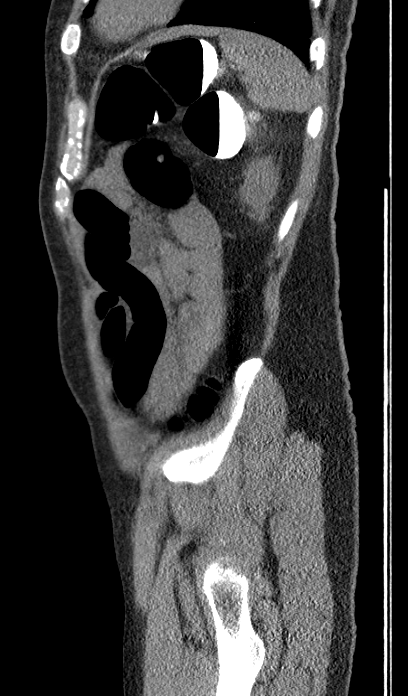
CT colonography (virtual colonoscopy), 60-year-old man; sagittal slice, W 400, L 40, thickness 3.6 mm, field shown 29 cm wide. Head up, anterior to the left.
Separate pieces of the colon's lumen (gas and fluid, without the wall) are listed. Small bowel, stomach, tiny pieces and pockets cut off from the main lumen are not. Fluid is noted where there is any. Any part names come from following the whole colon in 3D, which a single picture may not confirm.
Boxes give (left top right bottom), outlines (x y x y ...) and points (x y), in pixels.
Position: supine, as the fluid layers on the posterior side.
The plane lies 10 cm left of the midline. 5 separate pieces of colon lumen.
| Part | Place | Width | Content |
| --- | --- | --- | --- |
| colonic loop | outline (124 67 131 67 138 80 149 87 144 75 163 95 169 111 162 116 156 104 152 110 156 121 146 120 143 129 134 136 114 139 100 132 97 115 110 78) | 3.6 cm | a trace of fluid |
| colonic loop | outline (144 142 157 145 153 159 159 166 165 166 168 158 182 164 189 188 186 197 164 205 134 186 125 166 125 159 133 147) | 2.7 cm | gas |
| colonic loop | (148 39 217 102) | 3.7 cm | fluid fills about 25%, contrast-tagged, about 1090 HU, up to 15 mm deep, fluid at (197 39 217 91) |
| colonic loop | (185 92 244 157) | 3.8 cm | fluid fills about 55%, tagged (1010 HU), up to 24 mm deep, fluid at (211 92 244 157) |
| colonic loop | (191 397 208 413) | 1.0 cm | gas |